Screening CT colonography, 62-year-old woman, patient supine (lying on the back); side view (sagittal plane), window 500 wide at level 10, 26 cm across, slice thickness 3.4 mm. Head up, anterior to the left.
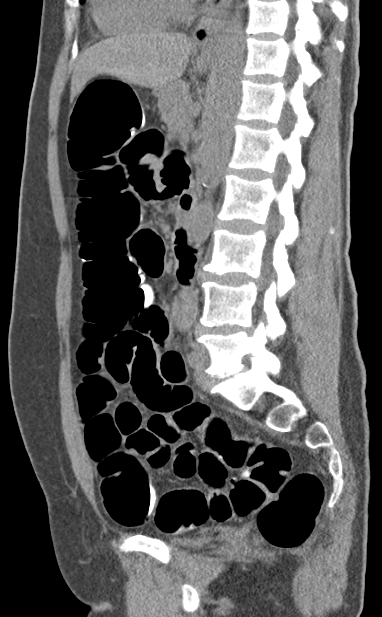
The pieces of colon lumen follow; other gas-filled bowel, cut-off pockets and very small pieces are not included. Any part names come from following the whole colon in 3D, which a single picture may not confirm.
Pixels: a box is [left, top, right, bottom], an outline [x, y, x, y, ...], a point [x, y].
The plane lies 1 cm left of the midline. The open lumen of the colon shows in 9 places.
| Part | Place | Width | Content |
| --- | --- | --- | --- |
| transverse colon | [68, 82, 144, 170] | 4.3 cm | almost all gas |
| transverse colon | outline [117, 166, 125, 183, 117, 193, 128, 193, 137, 205, 137, 219, 123, 238, 123, 257, 135, 267, 135, 275, 142, 277, 135, 288, 148, 287, 151, 300, 127, 315, 106, 339, 101, 339, 86, 330, 88, 324, 106, 327, 87, 320, 84, 313, 84, 299, 90, 289, 85, 285, 84, 268, 96, 259, 87, 259, 81, 253, 83, 245, 94, 245, 96, 241, 81, 240, 84, 231, 77, 224, 79, 206, 85, 203, 82, 199, 95, 198, 80, 192, 82, 181, 90, 179, 81, 173, 107, 172] | 3.3 cm | a little fluid, tagged bright, near 880 HU, up to 8 mm deep, fluid at [140, 286, 151, 306] |
| sigmoid colon | [100, 454, 154, 525] | 3.1 cm | fluid fills about 5%, contrast-tagged, about 680 HU, up to 5 mm deep, fluid at [148, 488, 154, 508] |
| sigmoid colon | [156, 491, 206, 531] | 1.9 cm | gas-filled, no fluid |
| sigmoid colon | outline [217, 421, 224, 426, 230, 440, 234, 441, 235, 443, 242, 443, 245, 445, 244, 456, 239, 465, 229, 464, 220, 450, 208, 442, 211, 426] | 1.4 cm | filled with gas |
| sigmoid colon | [211, 496, 229, 520] | 1.1 cm | no fluid |
| sigmoid colon | [231, 481, 263, 514] | 1.7 cm | filled with gas |
| sigmoid colon | outline [260, 446, 262, 446, 264, 450, 276, 448, 277, 450, 284, 451, 289, 460, 288, 468, 278, 467, 276, 469, 278, 476, 282, 479, 273, 491, 263, 480, 251, 476, 256, 468, 262, 467, 266, 464, 266, 460, 262, 458, 248, 464, 257, 448] | 1.3 cm | filled with gas |
| rectosigmoid region | outline [306, 474, 316, 479, 322, 489, 312, 527, 296, 545, 277, 545, 261, 531, 259, 517, 271, 503, 281, 500, 281, 494, 291, 481] | 3.1 cm | gas-filled, no fluid |